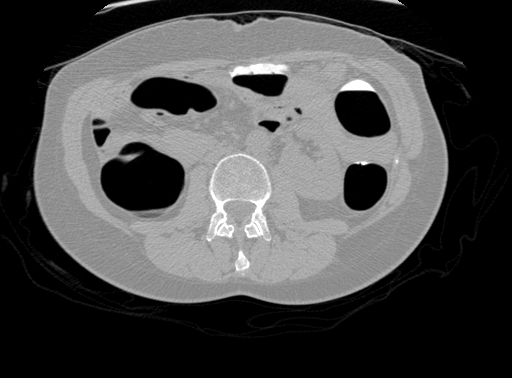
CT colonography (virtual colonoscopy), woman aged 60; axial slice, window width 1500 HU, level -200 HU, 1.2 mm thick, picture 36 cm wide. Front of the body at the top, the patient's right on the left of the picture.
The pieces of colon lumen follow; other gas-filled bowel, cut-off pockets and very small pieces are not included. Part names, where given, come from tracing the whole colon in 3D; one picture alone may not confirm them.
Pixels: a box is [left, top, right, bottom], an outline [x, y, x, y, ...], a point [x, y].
The fluid lies against the anterior wall of the bowel, so the patient is prone.
Level: about 6 cm above the iliac crests. 5 separate pieces of colon lumen.
| Part | Side | Place | Width | Content |
| --- | --- | --- | --- | --- |
| ascending colon | on the patient's right | [101, 143, 183, 209] | 3.9 cm | no fluid |
| sigmoid colon | on the patient's right | [132, 78, 215, 114] | 2.2 cm | gas only |
| transverse colon | near the midline | [232, 64, 286, 95] | 2.2 cm | fluid fills about 40%, tagged (560 HU), up to 10 mm deep, fluid at [232, 64, 286, 77] |
| transverse colon | on the patient's left | [335, 80, 389, 136] | 3.1 cm | fluid fills about 15%, tagged (840 HU), up to 9 mm deep, fluid at [340, 80, 373, 92] |
| descending colon | on the patient's left | [344, 164, 386, 209] | 2.8 cm | gas, with bright residue at its wall |